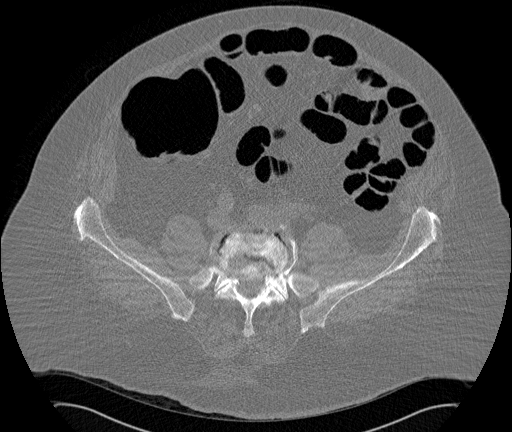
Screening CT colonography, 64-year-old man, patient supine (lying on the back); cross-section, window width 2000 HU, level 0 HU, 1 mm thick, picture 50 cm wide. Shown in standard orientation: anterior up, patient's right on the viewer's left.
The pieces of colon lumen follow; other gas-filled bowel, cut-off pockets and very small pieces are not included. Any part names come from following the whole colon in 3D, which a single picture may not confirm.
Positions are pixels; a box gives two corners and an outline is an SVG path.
The slice lies about 4 cm below the top of the iliac crests. Colon lumen: 3 pieces.
1. Colonic loop, on the patient's right: x1=122 y1=69 x2=217 y2=156; 7.0 cm wide; no fluid.
2. Colonic loop, near the midline: x1=266 y1=65 x2=286 y2=85; 1.6 cm wide; filled with gas.
3. Colonic loop, on the patient's left: outline M365 138L368 144L375 146L377 148V155L379 157L378 160L374 162L371 159L363 167L349 168L345 163L346 158L352 151L356 154L357 153L358 146L361 141Z; 1.7 cm wide; gas-filled, no fluid.